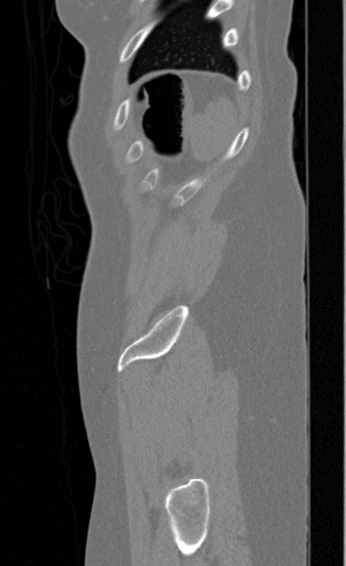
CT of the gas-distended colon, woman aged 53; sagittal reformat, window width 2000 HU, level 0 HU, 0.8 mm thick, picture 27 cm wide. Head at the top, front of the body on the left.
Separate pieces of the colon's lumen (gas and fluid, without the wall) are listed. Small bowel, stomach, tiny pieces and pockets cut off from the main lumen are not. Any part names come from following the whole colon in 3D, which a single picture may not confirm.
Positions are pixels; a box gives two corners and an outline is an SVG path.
Position: supine, as the fluid layers on the posterior side.
The plane lies 13 cm left of the midline. The open lumen of the colon shows in one place.
1. Descending colon running into the left colic (splenic) flexure: x1=143 y1=75 x2=200 y2=154; 3.8 cm wide; 25% of it is fluid, untagged (20 HU), up to 17 mm deep, fluid at x1=179 y1=87 x2=200 y2=154.